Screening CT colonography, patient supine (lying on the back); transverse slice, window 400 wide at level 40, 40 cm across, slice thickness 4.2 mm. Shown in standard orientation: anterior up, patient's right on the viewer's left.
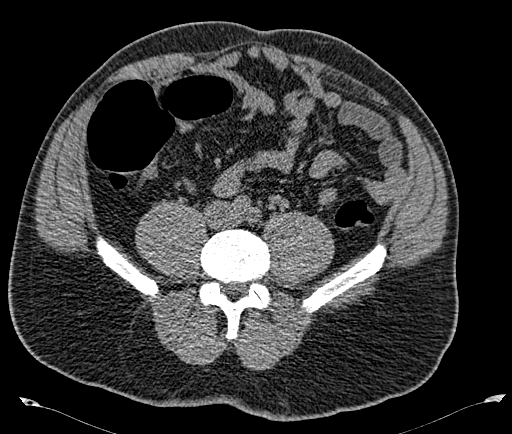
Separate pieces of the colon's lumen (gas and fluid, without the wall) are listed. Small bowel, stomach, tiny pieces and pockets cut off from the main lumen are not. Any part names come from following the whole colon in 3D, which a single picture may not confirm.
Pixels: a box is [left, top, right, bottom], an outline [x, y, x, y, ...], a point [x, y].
Height: about 1 cm below the top of the iliac crests. The open lumen of the colon shows in 4 places.
Cecum, on the patient's right, at [89, 81, 172, 170]: 5.6 cm wide, gas-filled, no fluid. Cecum, on the patient's right, at [110, 174, 125, 186]: 0.8 cm wide, gas only. Sigmoid colon, on the patient's right, at [166, 77, 231, 118]: 3.1 cm wide, filled with gas. Junction of the sigmoid and descending colon, on the patient's left, at outline [350, 203, 360, 205, 363, 207, 361, 213, 365, 217, 367, 214, 369, 214, 371, 216, 371, 220, 368, 223, 356, 223, 348, 229, 343, 229, 341, 227, 342, 226, 337, 223, 336, 218, 343, 206]: 1.7 cm wide, almost all gas.
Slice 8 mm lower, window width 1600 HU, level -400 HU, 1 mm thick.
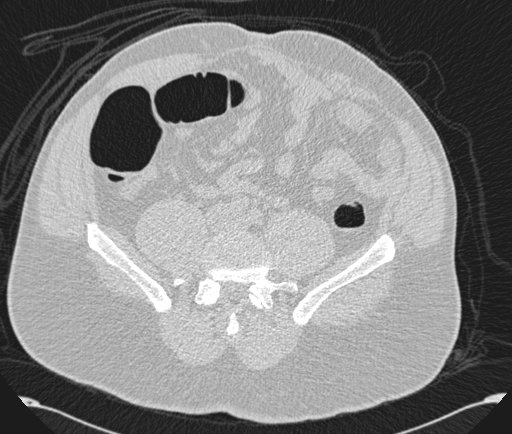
Colon lumen: 4 pieces.
Cecum, on the patient's right, at [90, 86, 160, 170]: 5.0 cm wide, filled with gas. Sigmoid colon, on the patient's right, at [155, 73, 227, 122]: 3.5 cm wide, filled with gas. Sigmoid colon, near the midline, at [230, 81, 243, 106]: 1.1 cm wide, no fluid. Junction of the sigmoid and descending colon, on the patient's left, at [335, 205, 363, 230]: 1.8 cm wide, no fluid.
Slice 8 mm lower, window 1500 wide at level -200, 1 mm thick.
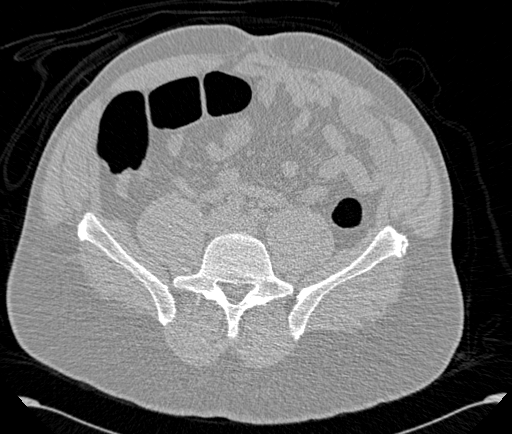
The open lumen of the colon shows in 4 places.
Cecum, on the patient's right, at [97, 91, 147, 172]: 3.8 cm wide, gas only. Sigmoid colon, on the patient's right, at [149, 77, 201, 128]: 3.5 cm wide, no fluid. Sigmoid colon, near the midline, at [204, 71, 250, 115]: 3.0 cm wide, no fluid. Junction of the sigmoid and descending colon, on the patient's left, at [332, 198, 360, 229]: 2.1 cm wide, filled with gas.